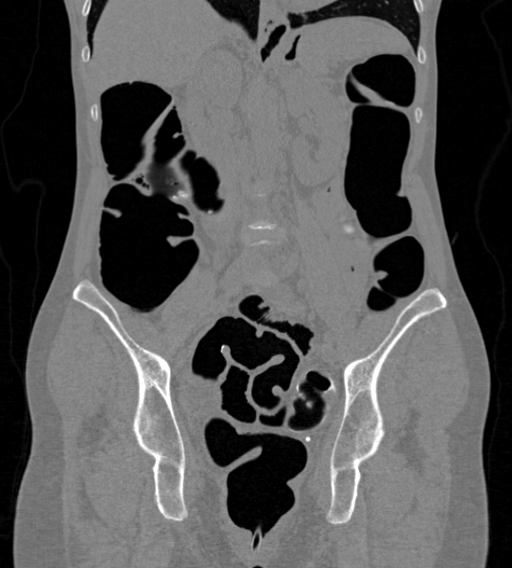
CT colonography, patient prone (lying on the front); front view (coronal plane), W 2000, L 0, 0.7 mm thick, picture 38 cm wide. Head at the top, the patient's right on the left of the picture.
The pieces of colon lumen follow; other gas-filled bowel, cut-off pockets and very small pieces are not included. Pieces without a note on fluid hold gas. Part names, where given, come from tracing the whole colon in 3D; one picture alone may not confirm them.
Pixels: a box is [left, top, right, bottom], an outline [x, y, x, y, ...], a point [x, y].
12 separate pieces of colon lumen.
1. Ascending colon near the cecum, on the patient's right: [100, 184, 198, 310]; 5.5 cm wide.
2. Hepatic flexure, on the patient's right: outline [134, 82, 155, 85, 169, 95, 170, 100, 144, 131, 140, 139, 140, 159, 125, 176, 114, 179, 116, 175, 109, 173, 101, 142, 101, 96, 116, 85]; 3.8 cm wide.
3. Hepatic flexure running into the ascending colon, on the patient's right: outline [171, 110, 175, 110, 181, 130, 180, 132, 177, 130, 171, 137, 175, 139, 182, 136, 184, 143, 183, 146, 158, 169, 155, 166, 154, 160, 156, 136]; 1.6 cm wide.
4. Transverse colon, on the patient's right: outline [187, 152, 193, 152, 195, 160, 203, 158, 215, 171, 218, 181, 215, 196, 221, 200, 221, 205, 217, 209, 214, 210, 209, 207, 207, 209, 200, 208, 195, 202, 191, 177, 182, 165, 182, 158]; 1.9 cm wide.
5. Sigmoid colon, near the midline: outline [225, 317, 241, 318, 260, 337, 264, 332, 274, 334, 287, 342, 298, 357, 288, 387, 284, 389, 278, 384, 271, 387, 272, 395, 278, 398, 273, 406, 257, 403, 252, 389, 256, 376, 283, 362, 285, 356, 281, 353, 250, 369, 232, 357, 228, 345, 222, 345, 219, 349, 225, 361, 222, 371, 215, 377, 194, 372, 192, 364, 199, 342]; 2.4 cm wide; almost all gas.
6. Rectum near the sigmoid colon, across the midline: outline [212, 419, 224, 420, 239, 435, 275, 434, 304, 446, 304, 466, 285, 482, 292, 491, 293, 503, 263, 535, 260, 523, 253, 533, 236, 524, 227, 503, 229, 473, 256, 459, 263, 447, 258, 444, 224, 466, 217, 464, 205, 434]; 4.4 cm wide.
7. Sigmoid colon, on the patient's left: outline [309, 372, 317, 373, 326, 378, 329, 383, 326, 389, 318, 389, 314, 386, 312, 388, 314, 389, 313, 391, 318, 394, 323, 404, 321, 406, 321, 414, 316, 423, 311, 426, 292, 427, 290, 420, 297, 412, 295, 402, 298, 400, 303, 401, 303, 392, 305, 391, 301, 386, 308, 382, 307, 375]; 1.8 cm wide; gas, with bright residue at its wall.
8. Descending colon, on the patient's left: [343, 225, 354, 235]; 0.7 cm wide; filled with fluid, tagged (270 HU).
9. Transverse colon near the left colic (splenic) flexure, on the patient's left: [345, 106, 410, 236]; 4.3 cm wide.
10. Left colic (splenic) flexure, on the patient's left: [346, 81, 367, 102]; 0.7 cm wide.
11. Left colic (splenic) flexure, on the patient's left: [352, 55, 414, 106]; 3.1 cm wide.
12. Descending colon near the sigmoid colon, on the patient's left: outline [407, 236, 417, 241, 423, 254, 423, 270, 419, 284, 406, 295, 393, 295, 393, 303, 385, 308, 374, 309, 368, 304, 369, 293, 373, 288, 382, 291, 378, 281, 389, 274, 380, 268, 376, 270, 375, 258, 383, 249]; 3.0 cm wide.